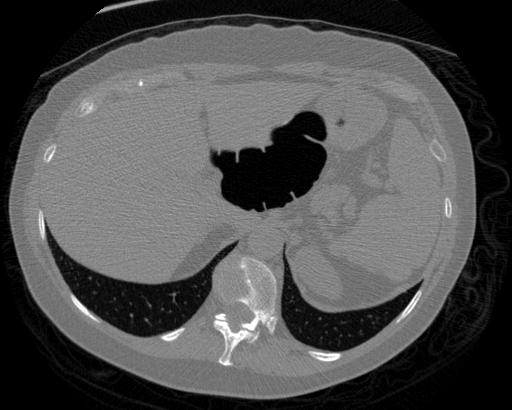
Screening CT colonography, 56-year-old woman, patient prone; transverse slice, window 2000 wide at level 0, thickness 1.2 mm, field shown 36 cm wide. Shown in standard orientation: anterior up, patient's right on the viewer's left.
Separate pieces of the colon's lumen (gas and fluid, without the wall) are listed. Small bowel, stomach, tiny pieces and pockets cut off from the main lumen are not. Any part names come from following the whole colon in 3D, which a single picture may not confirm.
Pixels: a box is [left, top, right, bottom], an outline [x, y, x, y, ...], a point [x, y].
Level: about 16 cm above the top of the iliac crests. The open lumen of the colon shows in one place.
Transverse colon, near the midline, at outline [304, 112, 320, 117, 324, 138, 302, 135, 319, 144, 326, 156, 306, 192, 296, 196, 290, 190, 292, 199, 282, 206, 267, 208, 262, 201, 261, 211, 245, 209, 226, 199, 221, 184, 224, 175, 213, 162, 213, 154, 234, 153, 238, 163, 242, 150, 252, 148, 265, 153, 265, 148, 274, 143, 273, 132]: 3.8 cm wide, gas-filled, no fluid.